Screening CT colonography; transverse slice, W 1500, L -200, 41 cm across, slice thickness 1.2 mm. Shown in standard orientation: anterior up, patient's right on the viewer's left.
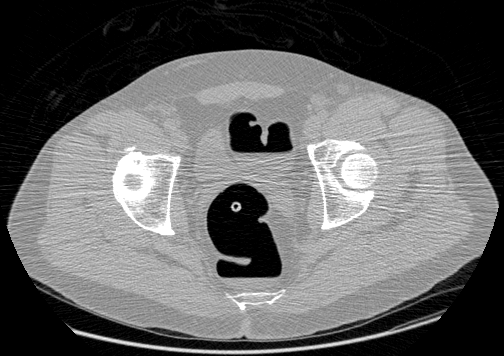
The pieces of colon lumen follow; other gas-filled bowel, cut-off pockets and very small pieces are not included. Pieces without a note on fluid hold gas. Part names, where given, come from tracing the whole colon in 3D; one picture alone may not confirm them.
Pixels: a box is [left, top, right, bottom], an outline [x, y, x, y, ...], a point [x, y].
Position: supine (face up), as the fluid layers on the posterior side.
The slice lies about 14 cm below the top of the iliac crests. Colon lumen: 2 pieces.
1. Colon, near the midline: [207, 184, 280, 288]; 4.1 cm wide; about 10% fluid, untagged (50 HU), up to 11 mm deep, fluid at [221, 276, 277, 288].
2. Colon, near the midline: outline [241, 113, 248, 113, 255, 118, 247, 123, 250, 127, 260, 127, 259, 140, 263, 146, 268, 143, 268, 129, 271, 125, 282, 123, 286, 126, 292, 160, 280, 174, 271, 174, 247, 159, 237, 156, 231, 145, 229, 128, 233, 116]; 2.5 cm wide; about 35% fluid, not tagged, about 50 HU, up to 21 mm deep, fluid at [236, 149, 292, 174].